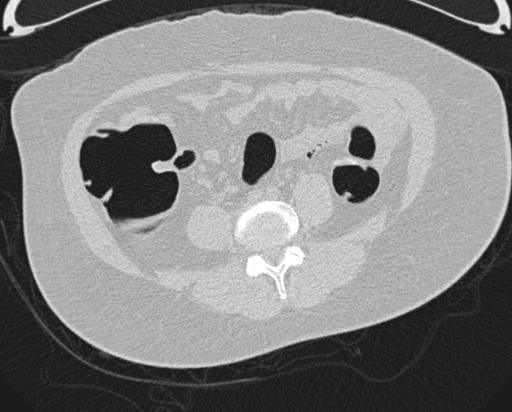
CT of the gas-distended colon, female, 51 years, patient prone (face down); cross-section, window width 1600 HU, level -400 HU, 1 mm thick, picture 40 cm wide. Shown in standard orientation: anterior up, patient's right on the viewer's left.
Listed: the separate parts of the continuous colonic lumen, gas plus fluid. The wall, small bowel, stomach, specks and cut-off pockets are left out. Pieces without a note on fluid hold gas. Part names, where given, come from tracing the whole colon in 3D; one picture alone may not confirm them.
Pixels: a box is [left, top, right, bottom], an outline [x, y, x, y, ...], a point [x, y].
Height: about 1 cm above the iliac crests. The open lumen of the colon shows in 4 places.
1. Cecum, on the patient's right: [80, 125, 177, 218]; 4.4 cm wide.
2. Sigmoid colon, near the midline: [243, 133, 275, 183]; 2.3 cm wide.
3. Descending colon, on the patient's left: [333, 166, 378, 201]; 2.1 cm wide.
4. Sigmoid-descending junction, on the patient's left: [349, 127, 374, 158]; 1.8 cm wide.